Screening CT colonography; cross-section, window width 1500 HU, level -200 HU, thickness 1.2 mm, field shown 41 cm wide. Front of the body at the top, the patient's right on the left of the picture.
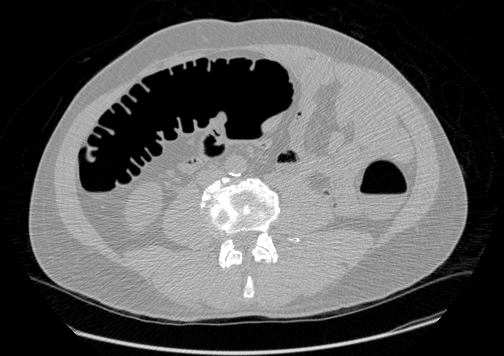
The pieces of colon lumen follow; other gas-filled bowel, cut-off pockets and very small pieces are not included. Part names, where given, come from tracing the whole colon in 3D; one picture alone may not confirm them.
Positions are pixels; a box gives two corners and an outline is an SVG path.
Position: supine (lying on the back), as the fluid layers on the back side.
Level: about 2 cm above the iliac crests. Colon lumen: 2 pieces.
1. Loop of colon, across the midline: outline M202 58L207 72L218 59L227 65L232 59L250 60V71L259 60L276 62L286 71L291 101L263 120L254 138L228 137L224 110L202 127L193 118L189 132L176 116L175 138L155 131L159 154L144 146L149 160L140 155V164L129 157L138 174L127 167L128 182L116 178L104 195H88L79 153L85 148L84 159L93 163L92 152L99 148L88 139L102 137L94 129L115 134L99 123L102 115L114 114V104L130 115L121 99L137 102L129 92L134 85L148 93L144 78L166 69L172 76L173 67L185 70L187 62L195 67Z; 4.4 cm wide; a trace of fluid.
2. Loop of colon, on the patient's left: x1=360 y1=161 x2=407 y2=219; 3.8 cm wide; fluid fills about 50%, not tagged, about 50 HU, up to 23 mm deep, fluid at x1=360 y1=192 x2=407 y2=219.
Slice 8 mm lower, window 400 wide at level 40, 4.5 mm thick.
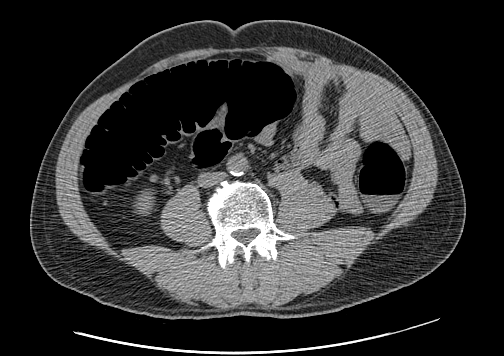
The open lumen of the colon shows in 2 places.
1. Loop of colon, across the midline: outline M219 61L226 62L227 73L234 61H239L237 72L249 63L279 68L294 91L289 111L252 135L255 127L231 138L228 92L203 125L194 120V129L186 131L178 118V138L160 133L162 153L147 149L151 160L142 158V168L132 162L134 174L113 183L94 178L99 187L86 186L81 160L92 149L87 140L97 138L96 126L110 132L99 120L113 112L114 103L126 111L120 99L133 98L130 89L140 82L147 88V78Z; 4.8 cm wide; gas only.
2. Loop of colon, on the patient's left: x1=360 y1=146 x2=403 y2=213; 3.5 cm wide; 35% of it is fluid, untagged (40 HU), up to 20 mm deep, fluid at x1=360 y1=190 x2=402 y2=213.
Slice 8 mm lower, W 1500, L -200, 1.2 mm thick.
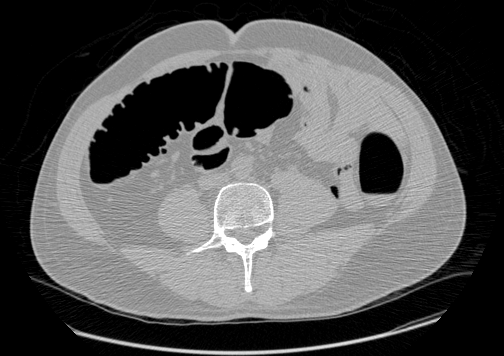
3 separate pieces of colon lumen.
1. Loop of colon, on the patient's right: outline M212 63L217 68L221 63L227 66L212 116L202 123L195 120L189 130L179 120L177 135H163L165 143L157 147V154L147 152L148 160L141 161L140 167L131 168L127 174L107 182L92 179L91 142L96 141L97 131H108L103 122L114 115L116 105L124 108L125 97L133 95L142 83L149 85L155 78L194 66H204L211 73Z; 4.4 cm wide; no fluid.
2. Loop of colon, near the midline: x1=224 y1=62 x2=291 y2=136; 4.7 cm wide; gas-filled, no fluid.
3. Loop of colon, on the patient's left: x1=359 y1=133 x2=402 y2=206; 3.5 cm wide; about 15% fluid, untagged (50 HU), up to 13 mm deep, fluid at x1=361 y1=191 x2=399 y2=206.